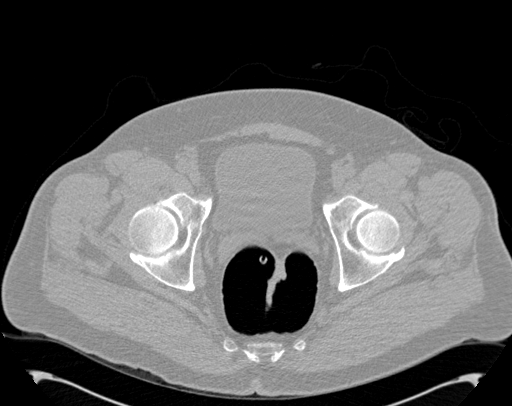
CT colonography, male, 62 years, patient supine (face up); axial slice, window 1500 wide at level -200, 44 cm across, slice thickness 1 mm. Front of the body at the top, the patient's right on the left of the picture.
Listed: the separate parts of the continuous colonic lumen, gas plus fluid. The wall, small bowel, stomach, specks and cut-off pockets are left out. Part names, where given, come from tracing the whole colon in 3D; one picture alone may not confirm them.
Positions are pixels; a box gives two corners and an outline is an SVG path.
The slice lies about 14 cm below the iliac crests. One piece of colon lumen.
Rectum near the sigmoid colon, near the midline, at x1=223 y1=248 x2=316 y2=334: 3.7 cm wide, no fluid.